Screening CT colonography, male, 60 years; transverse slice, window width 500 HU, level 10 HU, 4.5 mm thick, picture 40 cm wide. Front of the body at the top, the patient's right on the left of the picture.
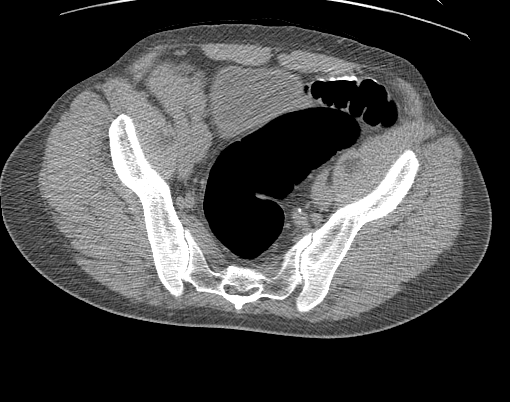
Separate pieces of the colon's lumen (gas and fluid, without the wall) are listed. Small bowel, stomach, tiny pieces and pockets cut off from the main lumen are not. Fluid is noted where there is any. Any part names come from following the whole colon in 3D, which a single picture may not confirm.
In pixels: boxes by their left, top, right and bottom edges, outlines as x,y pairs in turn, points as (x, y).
Patient prone: fluid settles along the anterior wall.
The slice lies about 9 cm below the iliac crests. Colon lumen: 2 pieces.
Stretch from the rectum to the sigmoid colon, across the midline, at outline (311,109,334,110,348,117,355,128,353,140,310,168,283,195,255,188,253,196,258,202,270,202,280,208,282,224,274,239,257,254,244,256,235,252,216,235,205,212,212,168,236,142,241,143,283,116): 4.9 cm wide. Sigmoid colon, on the patient's left, at outline (343,76,353,76,352,83,358,89,363,82,369,80,382,87,385,93,384,100,393,105,392,119,387,122,379,119,376,123,372,123,364,118,368,110,366,104,362,106,359,114,355,115,351,109,350,98,346,99,344,106,340,106,334,99,329,103,321,94,314,95,313,85,318,78): 1.9 cm wide, 10% of it is fluid, tagged bright, near 270 HU, up to 7 mm deep, fluid at (l=317, t=76, r=354, b=84).